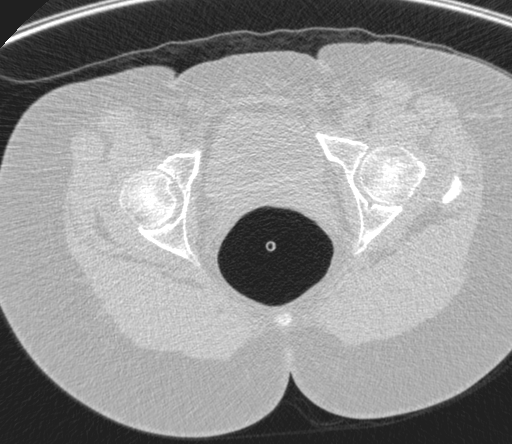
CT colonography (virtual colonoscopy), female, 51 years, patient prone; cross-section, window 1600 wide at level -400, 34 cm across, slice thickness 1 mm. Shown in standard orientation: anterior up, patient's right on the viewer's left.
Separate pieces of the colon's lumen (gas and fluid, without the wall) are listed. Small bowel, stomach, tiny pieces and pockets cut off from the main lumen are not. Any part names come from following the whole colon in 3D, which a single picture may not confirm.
Boxes give (left top right bottom), outlines (x y x y ...) and points (x y), in pixels.
The slice lies about 12 cm below the iliac crests. The open lumen of the colon shows in one place.
Rectum, near the midline, at (218 208 332 304): 6.2 cm wide, gas only.